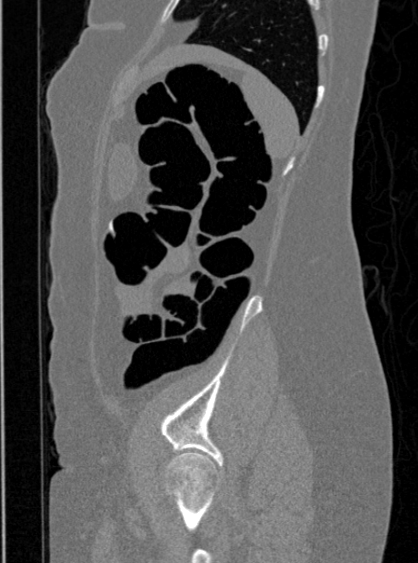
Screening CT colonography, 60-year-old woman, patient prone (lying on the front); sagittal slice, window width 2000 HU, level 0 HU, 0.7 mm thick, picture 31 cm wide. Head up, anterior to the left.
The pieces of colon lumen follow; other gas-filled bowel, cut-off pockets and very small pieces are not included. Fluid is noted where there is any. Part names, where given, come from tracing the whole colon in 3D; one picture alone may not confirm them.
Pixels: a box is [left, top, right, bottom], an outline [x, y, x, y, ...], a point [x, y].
The plane lies 10 cm left of the midline. Colon lumen: 6 pieces.
| Part | Place | Width |
| --- | --- | --- |
| transverse colon | outline [154, 207, 187, 212, 190, 221, 186, 234, 183, 241, 174, 246, 155, 231, 158, 241, 166, 248, 164, 256, 153, 268, 147, 264, 141, 266, 145, 275, 140, 282, 124, 283, 106, 255, 106, 237, 108, 234, 113, 238, 116, 236, 114, 220, 118, 216, 134, 212, 146, 223, 149, 221, 146, 214, 158, 213] | 3.2 cm |
| sigmoid-descending junction | outline [238, 277, 248, 280, 248, 291, 211, 354, 195, 364, 163, 372, 136, 387, 126, 386, 125, 373, 138, 347, 170, 339, 186, 343, 187, 335, 197, 329, 205, 330, 203, 304, 212, 298, 218, 287, 226, 289, 227, 280] | 2.6 cm |
| descending colon running into the left colic (splenic) flexure | outline [188, 65, 205, 67, 238, 87, 252, 115, 243, 124, 257, 123, 257, 133, 262, 134, 264, 152, 270, 160, 269, 178, 255, 182, 265, 189, 263, 204, 259, 208, 249, 204, 254, 217, 239, 229, 224, 234, 202, 231, 200, 219, 212, 183, 224, 176, 217, 168, 218, 162, 232, 162, 237, 157, 216, 158, 192, 104, 187, 110, 189, 122, 161, 115, 155, 122, 141, 123, 137, 117, 138, 98, 147, 95, 156, 83, 162, 83, 173, 102, 178, 100, 166, 78, 170, 71] | 3.8 cm |
| transverse colon | [139, 122, 209, 208] | 3.0 cm |
| descending colon | [197, 234, 209, 245] | 0.7 cm |
| descending colon | [200, 237, 252, 276] | 2.6 cm |